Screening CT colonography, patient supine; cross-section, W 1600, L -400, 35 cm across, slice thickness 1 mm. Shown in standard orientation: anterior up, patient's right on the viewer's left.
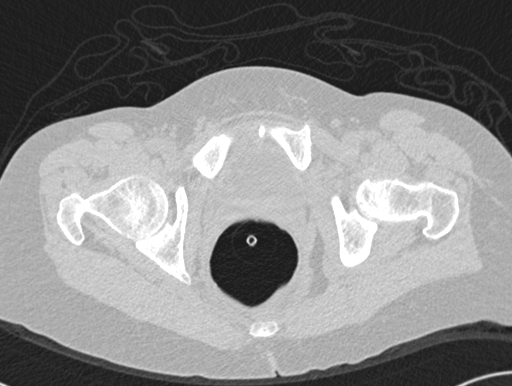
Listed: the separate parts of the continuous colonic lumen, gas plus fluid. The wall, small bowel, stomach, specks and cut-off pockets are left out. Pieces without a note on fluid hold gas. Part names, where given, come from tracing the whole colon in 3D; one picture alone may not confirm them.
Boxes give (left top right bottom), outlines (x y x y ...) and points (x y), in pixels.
Level: about 15 cm below the top of the iliac crests. The open lumen of the colon shows in one place.
Rectum, near the midline, at (210 221 296 305): 5.1 cm wide.